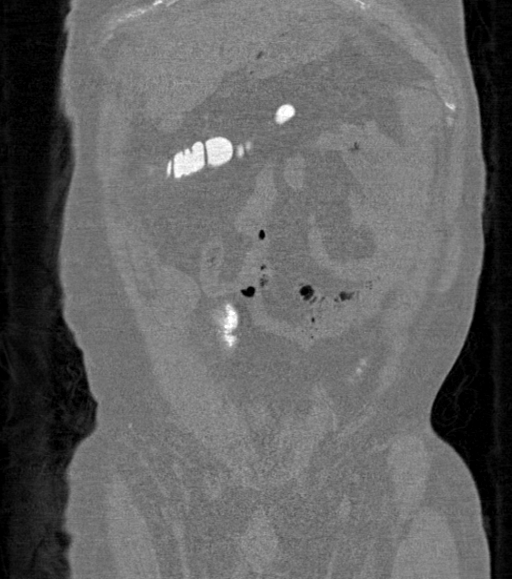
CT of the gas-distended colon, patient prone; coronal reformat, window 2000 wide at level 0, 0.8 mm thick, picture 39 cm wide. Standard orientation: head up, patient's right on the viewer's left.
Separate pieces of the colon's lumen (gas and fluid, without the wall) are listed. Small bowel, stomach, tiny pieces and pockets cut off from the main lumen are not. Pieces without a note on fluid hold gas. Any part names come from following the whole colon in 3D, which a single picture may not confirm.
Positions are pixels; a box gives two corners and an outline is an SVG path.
Colon lumen: 3 pieces.
Colon, on the patient's right, at outline M217 137L224 138L234 148L237 146L243 147V152L241 155H237L235 152L225 163L206 165L181 177H174L172 174L165 172L164 166L176 154L180 158L182 154L192 150L199 143H205L209 139Z: 2.1 cm wide, fluid-filled, almost no gas, tagged (850 HU). Colon, near the midline, at x1=219 y1=314 x2=237 y2=344: 1.2 cm wide, fluid-filled, almost no gas, tagged bright, near 800 HU. Colon, near the midline, at x1=276 y1=104 x2=294 y2=122: 1.1 cm wide, fluid-filled, almost no gas, tagged bright, near 950 HU.